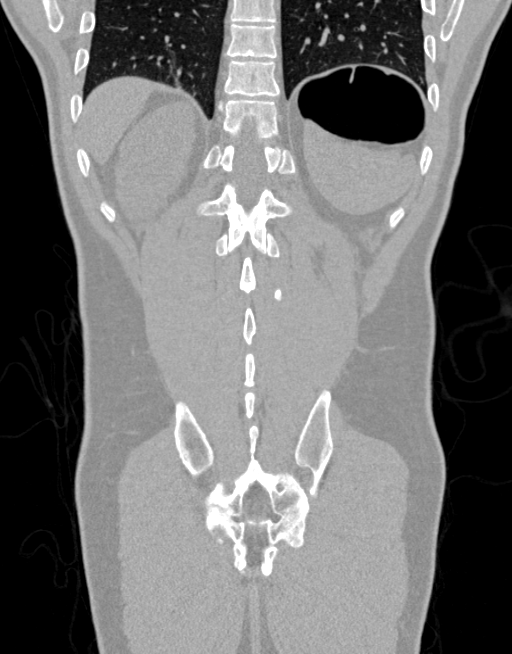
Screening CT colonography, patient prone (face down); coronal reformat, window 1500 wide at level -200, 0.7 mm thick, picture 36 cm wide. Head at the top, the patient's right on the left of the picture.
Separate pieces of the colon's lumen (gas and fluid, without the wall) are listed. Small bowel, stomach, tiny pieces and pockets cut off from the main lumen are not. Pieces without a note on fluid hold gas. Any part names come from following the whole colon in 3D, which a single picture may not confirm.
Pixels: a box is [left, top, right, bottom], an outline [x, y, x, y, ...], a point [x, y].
The open lumen of the colon shows in one place.
1. Colon, on the patient's left: [298, 66, 423, 143]; 4.7 cm wide.